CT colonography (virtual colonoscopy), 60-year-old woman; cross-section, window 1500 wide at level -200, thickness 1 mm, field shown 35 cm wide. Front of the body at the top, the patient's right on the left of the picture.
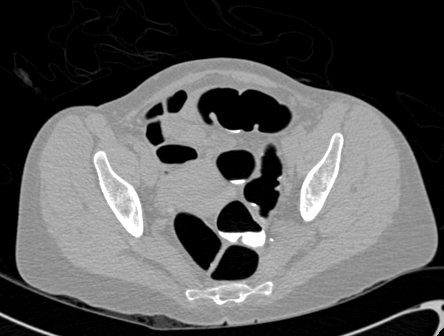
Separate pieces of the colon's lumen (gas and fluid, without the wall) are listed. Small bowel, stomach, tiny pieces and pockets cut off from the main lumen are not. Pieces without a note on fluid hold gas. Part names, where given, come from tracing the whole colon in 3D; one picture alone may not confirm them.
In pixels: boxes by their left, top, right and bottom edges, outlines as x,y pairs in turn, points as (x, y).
Patient supine (lying on the back): fluid settles along the posterior wall.
Height: about 9 cm below the top of the iliac crests. 6 separate pieces of colon lumen.
Sigmoid colon, near the midline, at outline (181,213,198,218,219,240,219,248,206,269,197,263,177,235,174,225,175,219): 2.5 cm wide. Sigmoid colon, near the midline, at (l=198, t=88, r=290, b=132): 2.6 cm wide. Rectosigmoid region, near the midline, at (l=212, t=246, r=257, b=279): 2.5 cm wide. Sigmoid colon, near the midline, at (l=217, t=150, r=253, b=183): 2.4 cm wide, 5% of it is fluid, contrast-tagged, about 1040 HU, up to 5 mm deep, fluid at (l=230, t=178, r=244, b=183). Sigmoid colon, near the midline, at (l=217, t=201, r=263, b=246): 2.6 cm wide, fluid fills about 35%, tagged bright, near 1170 HU, up to 13 mm deep, fluid at (l=220, t=230, r=263, b=246). Sigmoid colon, on the patient's left, at outline (270,147,273,147,281,168,280,174,275,178,278,184,273,187,278,192,276,201,273,207,268,210,266,216,264,216,261,214,261,207,245,197,244,189,248,183,262,175,263,157): 2.0 cm wide.